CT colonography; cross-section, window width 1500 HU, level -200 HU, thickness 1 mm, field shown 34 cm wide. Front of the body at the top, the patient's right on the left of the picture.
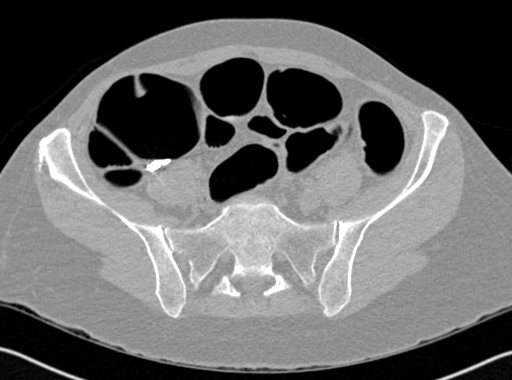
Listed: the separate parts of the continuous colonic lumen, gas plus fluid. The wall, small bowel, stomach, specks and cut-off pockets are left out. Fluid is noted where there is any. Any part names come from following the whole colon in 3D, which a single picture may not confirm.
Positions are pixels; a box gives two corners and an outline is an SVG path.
The fluid lies against the back wall of the bowel, so the patient is supine.
The slice lies about 5 cm below the iliac crests. The open lumen of the colon shows in 8 places.
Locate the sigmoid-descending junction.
On the patient's left, x1=359 y1=102 x2=403 y2=172, 2.6 cm wide.
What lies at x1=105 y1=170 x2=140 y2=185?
Upper cecum or lowest ascending colon, 1.0 cm wide.
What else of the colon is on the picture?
Upper cecum or lowest ascending colon, on the patient's right, outline M96 130L115 144L129 159L130 163H108L105 166L98 165L93 160L89 152L90 134Z, 1.7 cm wide.
Cecum, on the patient's right, x1=97 y1=74 x2=198 y2=170, 4.6 cm wide, a little fluid, tagged bright, near 2650 HU, up to 9 mm deep, fluid at x1=150 y1=158 x2=171 y2=170.
Transverse colon, near the midline, x1=201 y1=58 x2=263 y2=115, 3.6 cm wide.
Sigmoid colon, near the midline, outline M253 144L273 152L277 162L274 174L223 200L212 198L210 178L215 169L241 148Z, 2.6 cm wide.
Transverse colon, on the patient's left, x1=267 y1=69 x2=341 y2=127, 3.7 cm wide.
Sigmoid colon, on the patient's left, outline M320 128L330 135L336 133L334 134L336 138L333 144L306 166L297 171L290 170L287 166L289 153L286 147L289 137L295 133L306 134Z, 2.0 cm wide.
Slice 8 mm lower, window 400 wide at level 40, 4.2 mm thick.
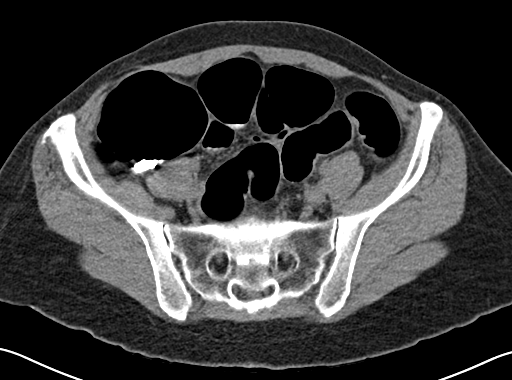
The open lumen of the colon shows in 6 places.
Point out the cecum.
On the patient's right, x1=98 y1=72 x2=206 y2=170, 5.1 cm wide, under 5% fluid, tagged bright, near 1730 HU, up to 9 mm deep, fluid at x1=139 y1=158 x2=166 y2=170.
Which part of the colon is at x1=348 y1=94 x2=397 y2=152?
Sigmoid-descending junction, 2.2 cm wide.
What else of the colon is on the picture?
Transverse colon, near the midline, x1=202 y1=59 x2=260 y2=122, 3.4 cm wide.
Sigmoid colon, near the midline, outline M261 144L272 147L277 157L278 174L270 195L261 197L253 193L258 174L252 167L242 163L245 188L241 190L240 204L224 216L209 214L203 207L209 179L224 165L237 160L245 150Z, 2.3 cm wide.
Transverse colon, on the patient's left, x1=258 y1=67 x2=332 y2=132, 3.4 cm wide.
Sigmoid colon, on the patient's left, outline M340 112L349 127L346 139L326 152L315 150L310 160L309 170L299 178L293 180L288 178L285 175L282 157L287 139L313 126H321L332 115Z, 2.0 cm wide.
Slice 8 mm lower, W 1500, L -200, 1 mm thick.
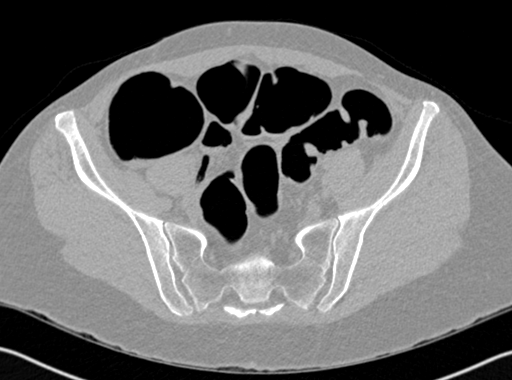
The open lumen of the colon shows in 6 places.
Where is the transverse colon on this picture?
Near the midline, outline M231 61L244 77H247L249 66L255 67L259 75L245 107L230 122H223L206 107L198 94L197 83L208 70Z, 3.2 cm wide; near the midline, outline M283 67L323 81L330 92L329 102L320 112L283 131L271 132L260 124L259 133H244L242 129L253 114L264 75L269 74L271 83L275 85L279 79L275 71Z, 3.1 cm wide.
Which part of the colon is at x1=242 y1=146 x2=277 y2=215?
Sigmoid colon, 2.3 cm wide.
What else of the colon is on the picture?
Cecum, on the patient's right, x1=109 y1=72 x2=203 y2=159, 5.2 cm wide.
Sigmoid colon, near the midline, x1=201 y1=172 x2=246 y2=240, 2.8 cm wide.
Sigmoid colon near the descending colon, on the patient's left, outline M354 90L366 91L385 105L390 117L388 130L369 136L368 121L359 118L356 122L357 137L351 142L342 139L336 149L328 148L323 152L309 141L302 143L305 154L315 157V162L308 166L309 175L305 179L295 180L283 173L282 151L292 136L336 110L345 123L351 122L342 100L346 93Z, 2.1 cm wide.